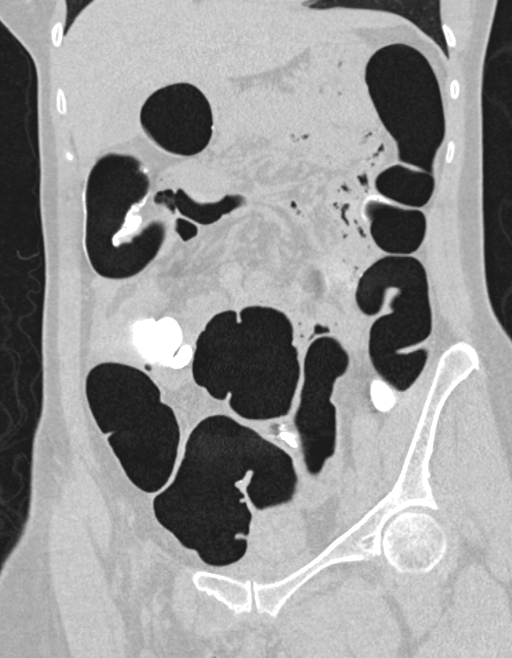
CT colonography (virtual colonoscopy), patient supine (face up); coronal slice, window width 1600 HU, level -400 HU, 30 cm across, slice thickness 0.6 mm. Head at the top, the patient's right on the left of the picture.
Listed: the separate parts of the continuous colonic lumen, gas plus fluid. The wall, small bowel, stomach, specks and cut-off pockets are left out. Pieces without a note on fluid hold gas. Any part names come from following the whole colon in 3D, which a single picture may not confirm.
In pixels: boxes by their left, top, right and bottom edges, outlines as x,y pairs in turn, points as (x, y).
The open lumen of the colon shows in 11 places.
Loop of colon, on the patient's right, at (l=85, t=152, r=161, b=279): 3.5 cm wide, fluid fills about 10%, tagged bright, near 610 HU, fluid at (l=111, t=167, r=147, b=247). Loop of colon, on the patient's right, at (l=87, t=363, r=178, b=490): 3.8 cm wide. Loop of colon, on the patient's right, at (l=129, t=318, r=192, b=368): 2.4 cm wide, filled with fluid, tagged (2100 HU). Loop of colon, on the patient's right, at (l=141, t=83, r=211, b=155): 3.7 cm wide. Loop of colon, on the patient's right, at outline (210,416,226,416,282,450,290,457,295,476,288,499,263,507,257,507,247,490,254,474,252,469,233,483,243,496,238,501,244,502,250,518,247,533,237,531,233,535,237,541,245,541,244,552,226,564,207,563,196,549,184,545,160,522,154,508,155,498,174,482,193,430): 4.4 cm wide. Loop of colon, near the midline, at (l=193, t=307, r=298, b=418): 4.6 cm wide. Loop of colon, on the patient's left, at outline (322,337,334,340,347,359,343,372,334,378,328,397,334,408,332,452,325,457,319,470,311,471,296,416,305,383,307,352,314,341): 2.3 cm wide. Loop of colon, on the patient's left, at (l=357, t=257, r=430, b=389): 2.3 cm wide. Loop of colon, on the patient's left, at (l=361, t=195, r=424, b=253): 2.5 cm wide, almost all gas. Loop of colon, on the patient's left, at (l=366, t=45, r=443, b=205): 3.9 cm wide. Loop of colon, on the patient's left, at (l=371, t=381, r=395, b=410): 1.3 cm wide, fluid-filled, almost no gas, tagged (2050 HU).